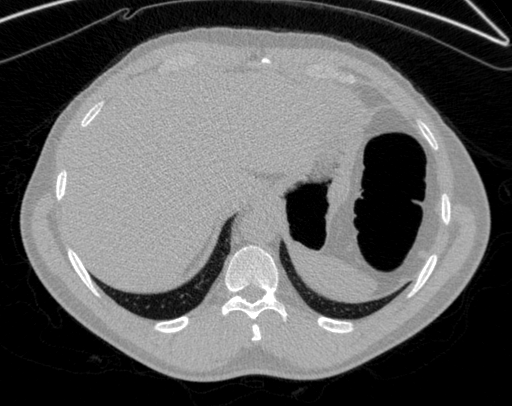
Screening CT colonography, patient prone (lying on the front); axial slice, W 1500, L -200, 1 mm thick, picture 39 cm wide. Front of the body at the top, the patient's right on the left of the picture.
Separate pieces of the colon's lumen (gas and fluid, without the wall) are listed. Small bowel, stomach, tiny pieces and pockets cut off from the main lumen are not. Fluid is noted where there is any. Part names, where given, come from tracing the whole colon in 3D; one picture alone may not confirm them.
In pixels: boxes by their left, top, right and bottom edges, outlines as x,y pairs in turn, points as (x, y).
The slice lies about 20 cm above the top of the iliac crests. Colon lumen: one piece.
| Part | Side | Place | Width |
| --- | --- | --- | --- |
| descending colon running into the left colic (splenic) flexure | on the patient's left | (l=354, t=133, r=425, b=270) | 4.6 cm |